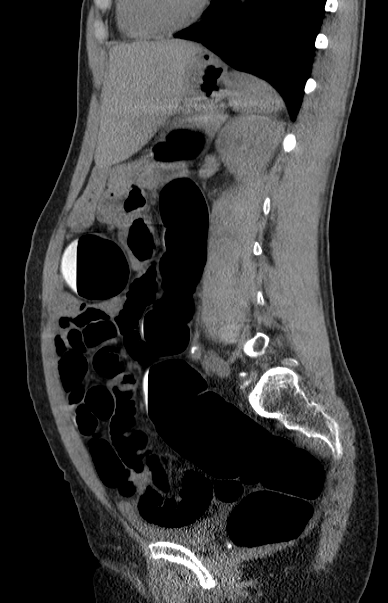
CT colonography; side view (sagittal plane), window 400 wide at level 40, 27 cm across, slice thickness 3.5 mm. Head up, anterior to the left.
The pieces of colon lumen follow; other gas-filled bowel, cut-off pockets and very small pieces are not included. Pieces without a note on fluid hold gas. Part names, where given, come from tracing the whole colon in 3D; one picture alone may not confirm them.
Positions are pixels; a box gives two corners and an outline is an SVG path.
Patient prone: fluid settles along the front wall.
The plane lies 3 cm left of the midline. 5 separate pieces of colon lumen.
1. Colon: x1=60 y1=237 x2=127 y2=297; 3.9 cm wide; about 25% fluid, tagged (220 HU), up to 14 mm deep, fluid at x1=60 y1=240 x2=79 y2=293.
2. Colon: outline M172 361L184 363L205 383L193 395L195 399L209 393L216 395L270 438L283 440L293 451L310 457L322 472L316 494L309 497L267 486L262 477L247 483L241 472L233 477L213 475L168 443L144 402L143 380L153 367Z; 4.7 cm wide; a little fluid, tagged bright, near 260 HU, up to 5 mm deep, fluid at x1=143 y1=372 x2=149 y2=403.
3. Colon: outline M178 181L192 183L203 199L204 255L188 295L191 308L184 322L188 330L186 343L180 351L161 353L145 336V317L158 313L157 304L167 296L161 263L168 252L166 234L170 229L163 219L161 201L164 190Z; 3.0 cm wide.
4. Colon: x1=150 y1=134 x2=199 y2=157; 1.5 cm wide; almost all gas.
5. Rectum: x1=229 y1=493 x2=311 y2=544; 3.4 cm wide.